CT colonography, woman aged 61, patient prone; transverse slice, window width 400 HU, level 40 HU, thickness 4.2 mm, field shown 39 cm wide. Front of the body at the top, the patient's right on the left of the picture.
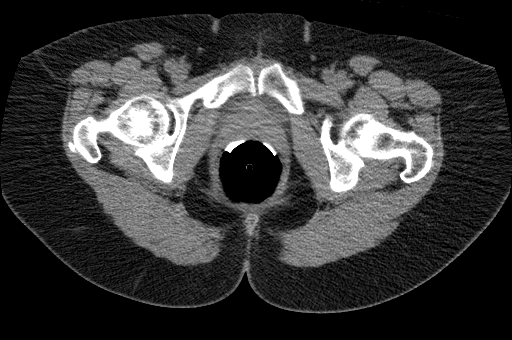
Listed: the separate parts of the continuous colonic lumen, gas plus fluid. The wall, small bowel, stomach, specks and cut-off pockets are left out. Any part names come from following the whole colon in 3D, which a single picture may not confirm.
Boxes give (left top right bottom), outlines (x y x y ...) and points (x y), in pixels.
Height: about 15 cm below the iliac crests. One piece of colon lumen.
1. Rectum, near the midline: (222 143 279 199); 4.0 cm wide; gas-filled; some tagged residue lies along the wall.